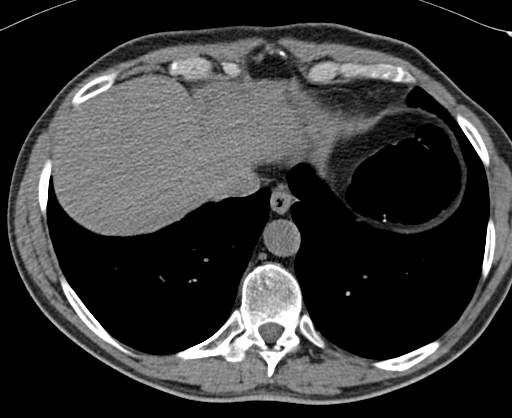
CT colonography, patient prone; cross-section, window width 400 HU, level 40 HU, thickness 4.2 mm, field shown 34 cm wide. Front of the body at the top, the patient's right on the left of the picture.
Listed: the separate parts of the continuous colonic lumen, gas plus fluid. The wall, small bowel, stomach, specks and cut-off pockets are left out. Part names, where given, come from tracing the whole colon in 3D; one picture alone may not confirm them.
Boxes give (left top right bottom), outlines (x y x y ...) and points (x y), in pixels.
The slice lies about 22 cm above the top of the iliac crests. Colon lumen: one piece.
1. Splenic flexure, on the patient's left: (351 128 456 222); 4.9 cm wide; filled with gas.